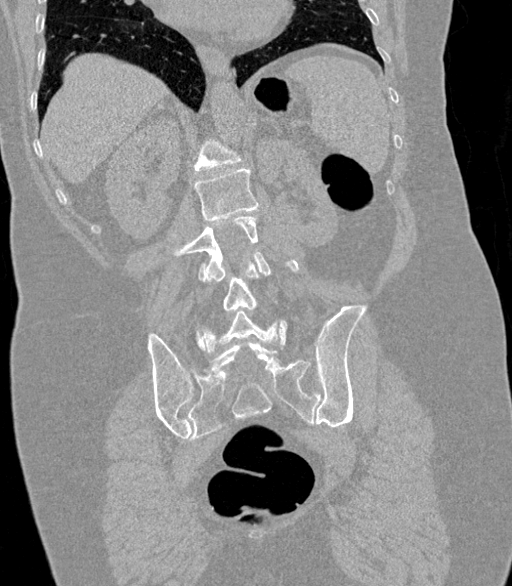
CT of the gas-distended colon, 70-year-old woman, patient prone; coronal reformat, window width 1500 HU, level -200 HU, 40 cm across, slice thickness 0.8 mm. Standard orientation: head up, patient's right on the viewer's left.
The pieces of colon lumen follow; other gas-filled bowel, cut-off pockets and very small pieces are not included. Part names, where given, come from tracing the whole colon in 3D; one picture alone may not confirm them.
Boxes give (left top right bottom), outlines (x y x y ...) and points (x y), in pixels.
The open lumen of the colon shows in 2 places.
1. Loop of colon, near the midline: (208 426 314 515); 3.7 cm wide; no fluid.
2. Loop of colon, on the patient's left: (322 155 372 209); 3.2 cm wide; filled with gas.